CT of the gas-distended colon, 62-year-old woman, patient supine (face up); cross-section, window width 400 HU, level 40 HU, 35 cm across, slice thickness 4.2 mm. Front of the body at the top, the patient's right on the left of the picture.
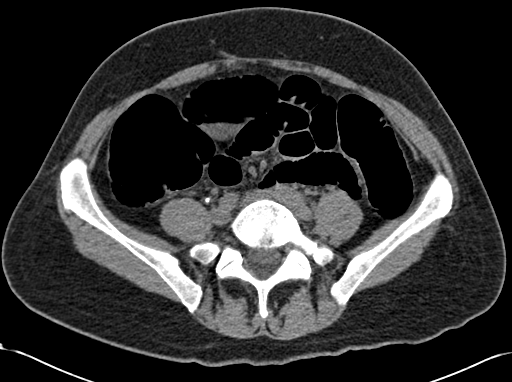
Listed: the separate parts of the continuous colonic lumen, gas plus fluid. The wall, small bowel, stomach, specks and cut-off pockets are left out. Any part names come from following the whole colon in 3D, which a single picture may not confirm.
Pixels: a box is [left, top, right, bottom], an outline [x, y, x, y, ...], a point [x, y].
The slice lies about 3 cm below the iliac crests. The open lumen of the colon shows in 4 places.
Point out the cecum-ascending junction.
Cecum near the ascending colon, on the patient's right, outline [149, 96, 168, 102, 185, 127, 195, 127, 213, 145, 210, 156, 203, 161, 192, 140, 192, 156, 200, 166, 199, 176, 179, 188, 172, 188, 165, 178, 164, 188, 154, 199, 130, 191, 110, 169, 117, 122, 127, 114, 137, 126, 146, 124, 131, 107], 4.2 cm wide, almost all gas; on the patient's right, [115, 187, 139, 203], 0.5 cm wide, gas-filled, no fluid.
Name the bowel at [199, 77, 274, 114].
Transverse colon, 2.2 cm wide, gas-filled, no fluid.
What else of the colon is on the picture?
Junction of the sigmoid and descending colon, on the patient's left, outline [348, 96, 363, 99, 378, 110, 377, 124, 381, 130, 390, 129, 400, 153, 411, 190, 408, 203, 395, 214, 384, 214, 381, 205, 372, 203, 358, 158, 342, 146, 339, 105], 2.8 cm wide, filled with gas.